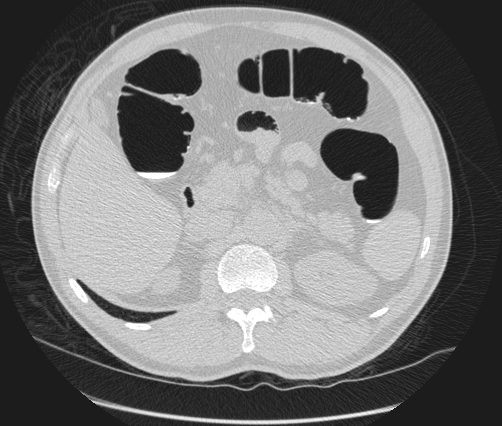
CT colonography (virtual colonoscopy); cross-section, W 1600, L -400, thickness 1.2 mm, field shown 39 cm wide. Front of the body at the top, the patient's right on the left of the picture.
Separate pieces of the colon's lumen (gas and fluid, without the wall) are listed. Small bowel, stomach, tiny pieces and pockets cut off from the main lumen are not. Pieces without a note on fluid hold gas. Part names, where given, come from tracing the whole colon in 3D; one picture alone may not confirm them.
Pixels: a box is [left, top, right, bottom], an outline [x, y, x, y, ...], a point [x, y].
Position: supine, as the fluid layers on the posterior side.
Height: about 11 cm above the iliac crests. The open lumen of the colon shows in 6 places.
Ascending colon near the right colic (hepatic) flexure, on the patient's right, at [118, 87, 193, 178]: 4.8 cm wide, fluid fills about 5%, tagged bright, near 970 HU, up to 6 mm deep, fluid at [137, 171, 174, 178]. Right colic (hepatic) flexure, on the patient's right, at [126, 49, 200, 95]: 3.3 cm wide. Transverse colon, near the midline, at [239, 59, 258, 92]: 1.5 cm wide. Transverse colon, near the midline, at [263, 50, 289, 96]: 2.0 cm wide. Transverse colon near the left colic (splenic) flexure, on the patient's left, at [293, 48, 366, 117]: 3.4 cm wide. Descending colon, on the patient's left, at outline [339, 129, 380, 135, 395, 149, 396, 193, 390, 208, 377, 218, 377, 222, 367, 221, 354, 195, 355, 182, 367, 176, 355, 171, 350, 178, 343, 179, 327, 166, 321, 155, 324, 139]: 3.5 cm wide.
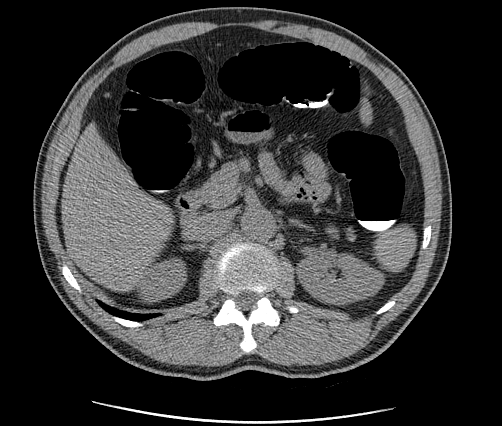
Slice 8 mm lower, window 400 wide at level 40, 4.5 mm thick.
Colon lumen: 4 pieces.
Ascending colon near the right colic (hepatic) flexure, on the patient's right, at [119, 94, 192, 188]: 4.5 cm wide. Right colic (hepatic) flexure, on the patient's right, at [128, 53, 203, 101]: 3.4 cm wide. Transverse colon, on the patient's left, at [221, 44, 357, 108]: 4.2 cm wide, 5% of it is fluid, tagged bright, near 390 HU, up to 10 mm deep, fluid at [296, 96, 326, 108]. Descending colon, on the patient's left, at [330, 132, 403, 230]: 3.9 cm wide, fluid fills about 5%, contrast-tagged, about 970 HU, up to 10 mm deep, fluid at [360, 218, 393, 230].
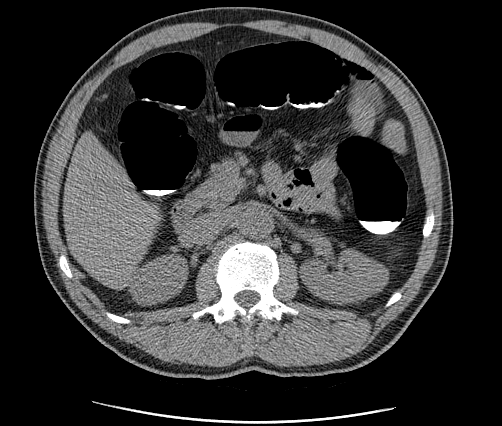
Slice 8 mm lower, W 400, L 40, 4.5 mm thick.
The open lumen of the colon shows in 4 places.
Ascending colon near the right colic (hepatic) flexure, on the patient's right, at [119, 103, 196, 188]: 4.6 cm wide, gas, with bright residue at its wall. Transverse colon near the right colic (hepatic) flexure, on the patient's right, at [140, 54, 204, 106]: 3.5 cm wide, gas-filled; some tagged residue lies along the wall. Transverse colon, on the patient's left, at [216, 42, 345, 108]: 4.4 cm wide, gas-filled; some tagged residue lies along the wall. Descending colon, on the patient's left, at [339, 139, 406, 233]: 3.9 cm wide, fluid fills about 10%, tagged (1000 HU), up to 12 mm deep, fluid at [361, 218, 399, 233].